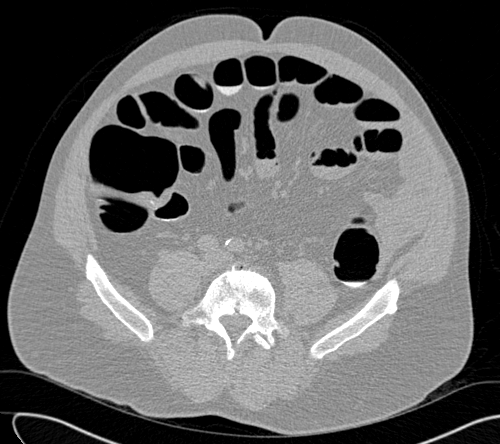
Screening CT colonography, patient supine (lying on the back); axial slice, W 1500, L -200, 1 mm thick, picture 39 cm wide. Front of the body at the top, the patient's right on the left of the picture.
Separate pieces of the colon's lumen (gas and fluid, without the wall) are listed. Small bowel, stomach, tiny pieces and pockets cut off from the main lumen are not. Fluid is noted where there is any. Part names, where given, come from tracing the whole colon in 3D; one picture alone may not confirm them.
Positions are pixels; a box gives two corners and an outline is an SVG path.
Level: about 1 cm below the iliac crests. Colon lumen: 3 pieces.
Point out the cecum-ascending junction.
On the patient's right, x1=100 y1=199 x2=147 y2=231, 2.3 cm wide.
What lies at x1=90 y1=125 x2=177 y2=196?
Cecum, 4.6 cm wide.
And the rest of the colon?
Sigmoid-descending junction, on the patient's left, x1=334 y1=229 x2=378 y2=286, 3.3 cm wide, 5% of it is fluid, tagged (590 HU), up to 5 mm deep, fluid at x1=343 y1=280 x2=363 y2=286.
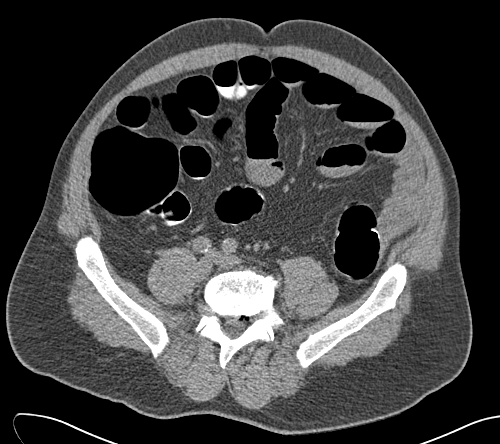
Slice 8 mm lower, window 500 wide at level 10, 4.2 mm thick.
The open lumen of the colon shows in 3 places.
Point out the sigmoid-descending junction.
On the patient's left, x1=335 y1=206 x2=378 y2=276, 3.1 cm wide.
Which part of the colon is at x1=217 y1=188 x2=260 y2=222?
Sigmoid colon, 2.4 cm wide, gas, with bright residue at its wall.
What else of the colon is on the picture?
Cecum, on the patient's right, x1=90 y1=135 x2=177 y2=212, 5.4 cm wide.
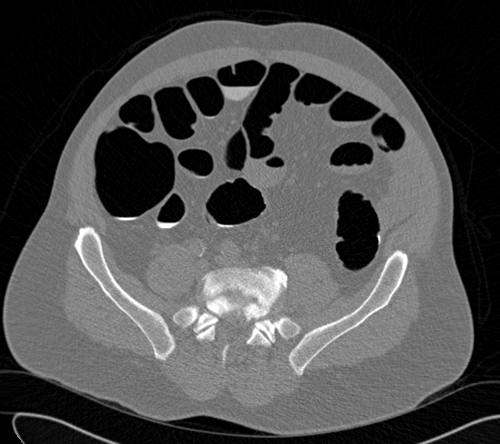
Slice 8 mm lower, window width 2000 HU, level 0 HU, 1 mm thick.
The open lumen of the colon shows in 3 places.
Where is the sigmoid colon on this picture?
Near the midline, x1=207 y1=178 x2=264 y2=223, 3.1 cm wide, gas-filled; some tagged residue lies along the wall.
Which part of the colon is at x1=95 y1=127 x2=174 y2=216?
Cecum, 5.6 cm wide, gas-filled; some tagged residue lies along the wall.
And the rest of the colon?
Sigmoid-descending junction, on the patient's left, x1=336 y1=191 x2=378 y2=269, 3.1 cm wide.